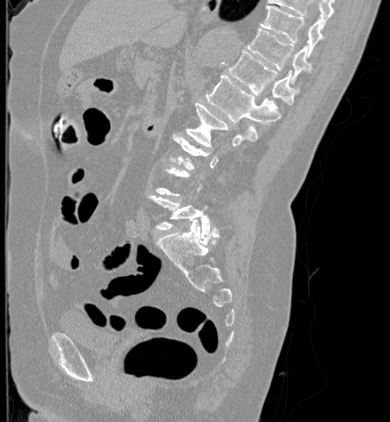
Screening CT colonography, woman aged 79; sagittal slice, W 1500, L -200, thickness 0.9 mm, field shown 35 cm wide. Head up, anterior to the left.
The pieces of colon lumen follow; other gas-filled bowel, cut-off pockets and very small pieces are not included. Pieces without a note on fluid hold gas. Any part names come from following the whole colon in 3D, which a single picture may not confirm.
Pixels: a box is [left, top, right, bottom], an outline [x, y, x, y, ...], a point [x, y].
The fluid lies against the anterior wall of the bowel, so the patient is prone.
The plane lies 2 cm right of the midline. Colon lumen: 5 pieces.
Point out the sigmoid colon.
[135, 306, 165, 328], 2.0 cm wide.
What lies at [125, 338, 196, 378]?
Rectum, 3.5 cm wide.
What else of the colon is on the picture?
Transverse colon, outline [60, 118, 62, 118, 62, 125, 65, 130, 67, 130, 71, 126, 76, 141, 63, 141, 62, 143, 60, 143, 55, 137, 53, 133, 53, 126], 1.2 cm wide, fluid fills about 60%, tagged (310 HU), up to 13 mm deep, fluid at [53, 118, 66, 143].
Rectum near the sigmoid colon, [177, 308, 205, 331], 2.0 cm wide.
Rectum, [199, 321, 217, 352], 1.5 cm wide.